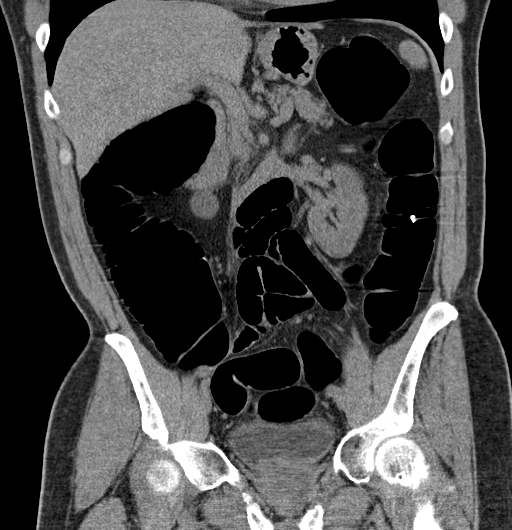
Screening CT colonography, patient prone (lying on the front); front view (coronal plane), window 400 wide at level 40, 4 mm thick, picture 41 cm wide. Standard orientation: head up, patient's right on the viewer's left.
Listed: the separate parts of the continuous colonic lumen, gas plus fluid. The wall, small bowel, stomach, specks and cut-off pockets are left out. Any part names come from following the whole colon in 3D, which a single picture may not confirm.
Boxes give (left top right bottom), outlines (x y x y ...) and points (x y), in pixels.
The open lumen of the colon shows in 10 places.
Stretch from the hepatic flexure to the upper cecum or lowest ascending colon, on the patient's right, at outline (196 103 213 116 213 139 194 171 177 185 171 179 164 192 152 185 142 193 122 183 109 185 129 199 118 208 139 211 130 219 142 221 125 234 151 221 148 232 162 224 173 230 162 242 187 234 191 242 182 248 200 248 195 260 206 264 219 298 218 316 189 345 164 351 119 291 115 282 122 276 113 276 112 268 120 263 109 264 112 252 104 247 112 241 101 242 98 225 89 221 83 182 120 136 177 108 198 108): 6.4 cm wide, gas-filled, no fluid. Cecum, on the patient's right, at outline (220 325 225 329 227 334 227 347 222 357 212 363 200 362 193 366 184 366 182 363 185 357 213 329): 2.1 cm wide, no fluid. Sigmoid colon, near the midline, at outline (276 349 288 350 295 356 298 363 297 376 283 384 258 387 244 382 231 368 229 374 232 384 243 390 245 399 235 412 223 409 212 391 217 369 232 360): 2.9 cm wide, gas-filled, no fluid. Rectosigmoid region, near the midline, at (260 389 311 419): 2.2 cm wide, no fluid. Sigmoid colon, on the patient's left, at outline (302 334 315 336 332 354 338 363 337 372 333 377 319 384 313 384 310 381 306 373 305 362 298 342): 2.5 cm wide, no fluid. Descending colon running into the splenic flexure, on the patient's left, at (317 38 406 120): 5.6 cm wide, filled with gas. Descending colon near the sigmoid colon, on the patient's left, at (365 216 434 287): 3.0 cm wide, under 5% fluid, tagged bright, near 360 HU, fluid at (402 216 416 218). Junction of the sigmoid and descending colon, on the patient's left, at (365 292 416 328): 2.7 cm wide, gas-filled, no fluid. Descending colon, on the patient's left, at (379 122 432 173): 3.7 cm wide, gas only. Descending colon, on the patient's left, at (387 176 436 215): 2.7 cm wide, gas only.